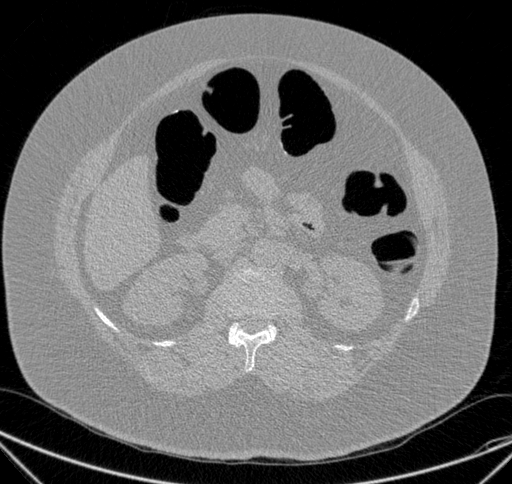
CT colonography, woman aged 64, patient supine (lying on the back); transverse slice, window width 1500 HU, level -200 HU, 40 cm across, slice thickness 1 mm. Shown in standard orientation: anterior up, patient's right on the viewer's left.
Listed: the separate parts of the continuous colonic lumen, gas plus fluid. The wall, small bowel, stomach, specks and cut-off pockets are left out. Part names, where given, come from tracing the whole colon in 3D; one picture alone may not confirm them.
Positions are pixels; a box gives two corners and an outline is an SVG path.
The slice lies about 10 cm above the top of the iliac crests. 6 separate pieces of colon lumen.
1. Colon, on the patient's right: x1=156 y1=111 x2=215 y2=204; 3.9 cm wide; filled with gas.
2. Colon, on the patient's right: x1=161 y1=206 x2=178 y2=221; 0.9 cm wide; no fluid.
3. Colon, near the midline: x1=202 y1=68 x2=258 y2=132; 3.7 cm wide; gas only.
4. Colon, on the patient's left: x1=278 y1=70 x2=334 y2=155; 3.2 cm wide; filled with gas.
5. Colon, on the patient's left: x1=343 y1=171 x2=405 y2=215; 2.4 cm wide; gas-filled, no fluid.
6. Colon, on the patient's left: x1=372 y1=231 x2=413 y2=260; 2.0 cm wide; filled with gas.